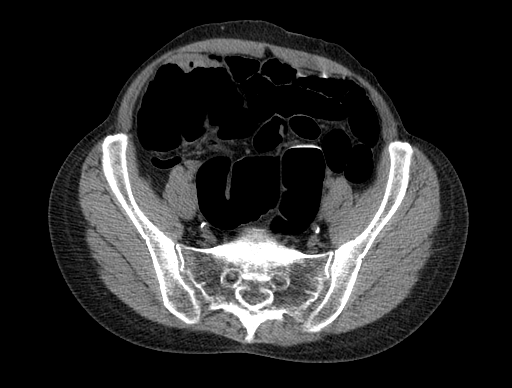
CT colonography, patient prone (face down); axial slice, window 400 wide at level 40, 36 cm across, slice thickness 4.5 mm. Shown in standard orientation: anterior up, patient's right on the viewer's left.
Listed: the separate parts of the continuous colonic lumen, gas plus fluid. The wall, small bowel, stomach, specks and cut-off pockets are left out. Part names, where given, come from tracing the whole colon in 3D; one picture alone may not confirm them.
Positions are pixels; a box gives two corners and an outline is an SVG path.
The slice lies about 5 cm below the iliac crests. 4 separate pieces of colon lumen.
1. Colon, on the patient's right: outline M162 67L178 68L182 75L200 69L223 71L235 96L242 101L240 111L253 119L252 130L244 135L221 136L224 120L212 123L210 96L196 137L188 139L170 114L177 143L167 149L152 147L142 136L139 115L150 86L161 93L156 77Z; 3.2 cm wide; filled with gas.
2. Colon, on the patient's right: x1=154 y1=160 x2=175 y2=167; 0.4 cm wide; gas-filled, no fluid.
3. Colon, near the midline: x1=197 y1=158 x2=278 y2=227; 3.2 cm wide; no fluid.
4. Colon, on the patient's left: x1=281 y1=145 x2=323 y2=228; 2.8 cm wide; no fluid.